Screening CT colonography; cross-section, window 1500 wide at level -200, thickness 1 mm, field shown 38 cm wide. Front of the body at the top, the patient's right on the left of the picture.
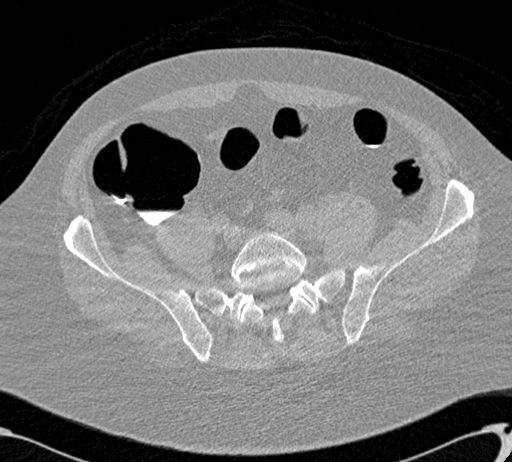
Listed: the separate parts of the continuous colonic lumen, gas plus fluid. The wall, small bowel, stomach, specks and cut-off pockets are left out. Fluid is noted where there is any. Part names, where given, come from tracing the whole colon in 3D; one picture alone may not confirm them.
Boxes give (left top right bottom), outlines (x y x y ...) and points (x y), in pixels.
The fluid lies against the back wall of the bowel, so the patient is supine (lying on the back).
The slice lies about 4 cm below the top of the iliac crests. 5 separate pieces of colon lumen.
Cecum, on the patient's right, at outline (135 124 180 141 195 153 199 165 196 184 181 196 183 203 178 212 156 224 143 219 130 193 124 194 124 202 117 203 94 179 96 157 113 141 120 170 125 172 128 155 121 136): 4.9 cm wide, about 10% fluid, tagged bright, near 1040 HU, up to 13 mm deep, fluid at (107 192 127 203) and (138 208 178 224). Sigmoid colon, near the midline, at (221 128 258 169): 2.4 cm wide. Sigmoid colon, near the midline, at (273 108 301 137): 1.8 cm wide. Sigmoid colon, on the patient's left, at (354 109 385 143): 2.2 cm wide, gas, with bright residue at its wall. Sigmoid-descending junction, on the patient's left, at (393 160 421 194): 1.6 cm wide.